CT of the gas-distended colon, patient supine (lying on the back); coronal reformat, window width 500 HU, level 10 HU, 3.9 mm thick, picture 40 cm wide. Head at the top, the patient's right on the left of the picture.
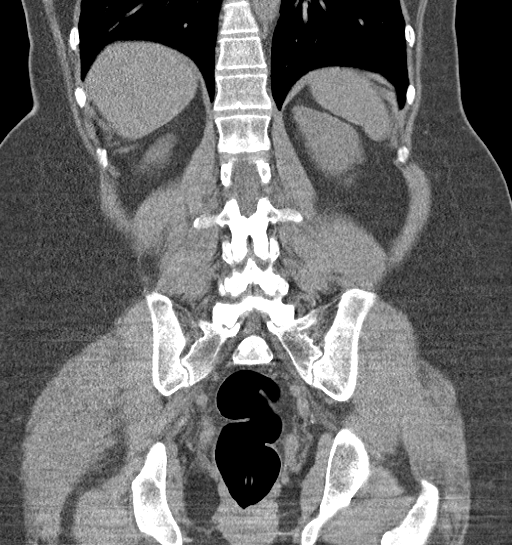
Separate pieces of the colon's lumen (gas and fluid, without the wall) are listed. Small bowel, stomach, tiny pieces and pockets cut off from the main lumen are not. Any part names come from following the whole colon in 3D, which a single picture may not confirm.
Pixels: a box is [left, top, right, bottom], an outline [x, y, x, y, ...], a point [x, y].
The open lumen of the colon shows in one place.
| Part | Side | Place | Width | Content |
| --- | --- | --- | --- | --- |
| rectum near the sigmoid colon | near the midline | [216, 372, 279, 506] | 4.2 cm | no fluid |